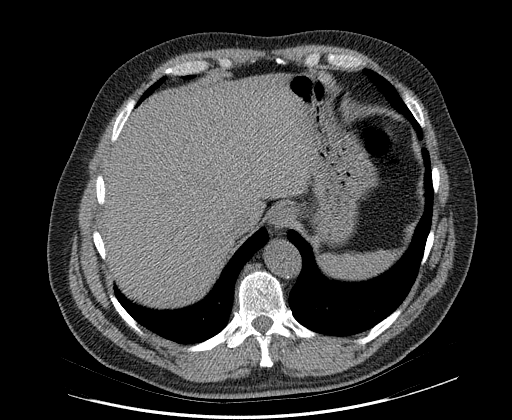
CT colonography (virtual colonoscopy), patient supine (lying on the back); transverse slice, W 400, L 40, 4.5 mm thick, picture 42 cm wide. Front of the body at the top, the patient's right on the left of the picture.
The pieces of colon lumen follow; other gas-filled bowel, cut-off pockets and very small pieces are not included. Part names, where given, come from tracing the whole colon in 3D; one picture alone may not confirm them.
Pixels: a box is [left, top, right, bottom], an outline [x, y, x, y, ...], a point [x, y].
Level: about 17 cm above the iliac crests. The open lumen of the colon shows in one place.
1. Left colic (splenic) flexure, on the patient's left: [369, 136, 385, 149]; 0.9 cm wide; gas only.